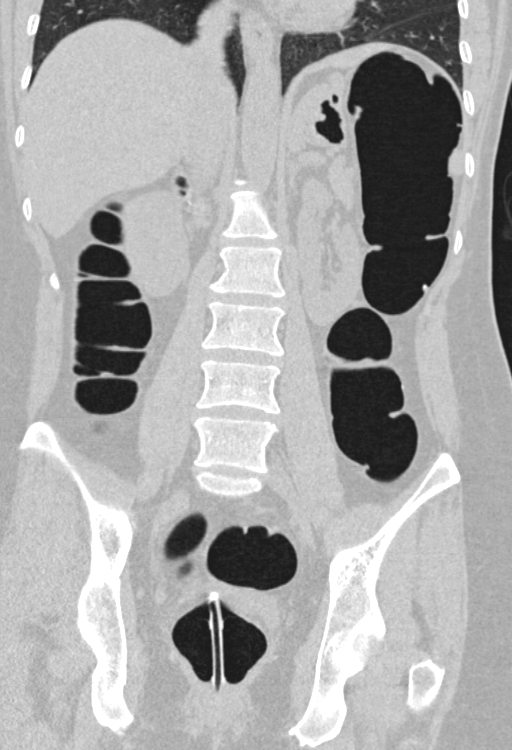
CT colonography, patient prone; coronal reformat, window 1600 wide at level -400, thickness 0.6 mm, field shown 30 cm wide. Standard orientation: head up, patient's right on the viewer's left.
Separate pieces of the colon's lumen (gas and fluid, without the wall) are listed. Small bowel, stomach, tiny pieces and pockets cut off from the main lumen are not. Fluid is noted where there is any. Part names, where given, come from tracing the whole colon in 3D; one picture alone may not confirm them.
Boxes give (left top right bottom), outlines (x y x y ...) and points (x y), in pixels.
The open lumen of the colon shows in 12 places.
| Part | Side | Place | Width | Content |
| --- | --- | --- | --- | --- |
| ascending colon near the cecum | on the patient's right | (74 281 150 375) | 2.6 cm | gas |
| cecum-ascending junction | on the patient's right | (76 378 136 413) | 2.0 cm | gas |
| ascending colon | on the patient's right | (80 245 128 276) | 1.7 cm | gas |
| ascending colon | on the patient's right | (92 212 120 242) | 1.6 cm | gas |
| sigmoid colon | on the patient's right | (167 516 205 555) | 1.5 cm | gas |
| rectum | - | (173 605 211 681) | 2.1 cm | gas |
| upper rectum or lowest sigmoid colon | near the midline | (208 527 296 589) | 3.1 cm | gas |
| colon | on the patient's right | (211 602 219 679) | 0.2 cm | gas |
| rectum | near the midline | outline (221 605 257 628 265 641 264 651 236 682 228 681 225 675 224 619) | 2.3 cm | gas, with bright residue at its wall |
| descending colon | on the patient's left | (328 309 390 360) | 2.8 cm | gas |
| descending colon near the sigmoid colon | on the patient's left | (331 367 416 480) | 3.5 cm | gas |
| descending colon running into the splenic flexure | on the patient's left | (348 53 461 313) | 5.7 cm | gas |